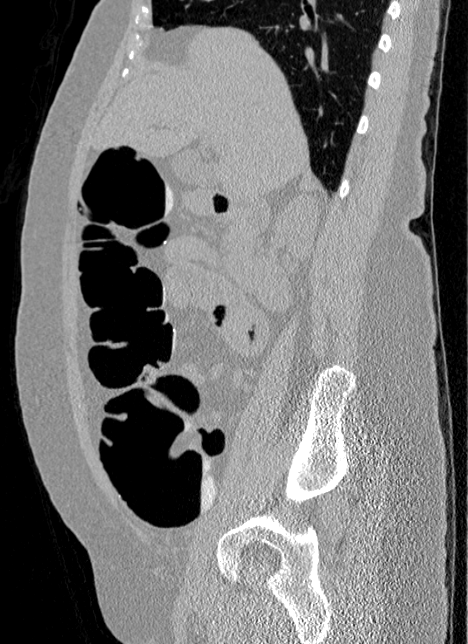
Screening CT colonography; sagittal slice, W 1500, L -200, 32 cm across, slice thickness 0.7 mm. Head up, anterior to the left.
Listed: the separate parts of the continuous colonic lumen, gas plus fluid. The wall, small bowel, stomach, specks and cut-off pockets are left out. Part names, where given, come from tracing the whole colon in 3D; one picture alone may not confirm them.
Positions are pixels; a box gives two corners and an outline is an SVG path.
Position: supine, as the fluid layers on the posterior side.
The plane lies 6 cm right of the midline. The open lumen of the colon shows in 6 places.
1. Loop of colon: x1=79 y1=241 x2=171 y2=388; 3.5 cm wide; gas-filled; some tagged residue lies along the wall.
2. Loop of colon: x1=82 y1=146 x2=172 y2=227; 4.4 cm wide; 5% of it is fluid, tagged (320 HU), up to 6 mm deep, fluid at x1=164 y1=186 x2=172 y2=213.
3. Loop of colon: x1=82 y1=225 x2=114 y2=239; 1.0 cm wide; gas only.
4. Loop of colon: outline M132 389H141L143 397L157 409L173 413L188 424L174 437L167 450L168 458L175 460L186 451H193L209 461L208 474L216 489L213 502L205 513H198L184 525L158 526L141 518L123 499L101 460V440L109 447L113 445L102 432L104 419L124 422L128 418L127 412L106 411L105 405Z; 4.6 cm wide; about 5% fluid, tagged (300 HU), up to 12 mm deep, fluid at x1=199 y1=455 x2=216 y2=514.
5. Loop of colon: x1=136 y1=222 x2=168 y2=246; 1.3 cm wide; no fluid.
6. Loop of colon: outline M166 376H180L187 379L193 385L198 395V403L195 410L188 412L180 408L163 391L152 387L158 382V378Z; 1.8 cm wide; gas only.